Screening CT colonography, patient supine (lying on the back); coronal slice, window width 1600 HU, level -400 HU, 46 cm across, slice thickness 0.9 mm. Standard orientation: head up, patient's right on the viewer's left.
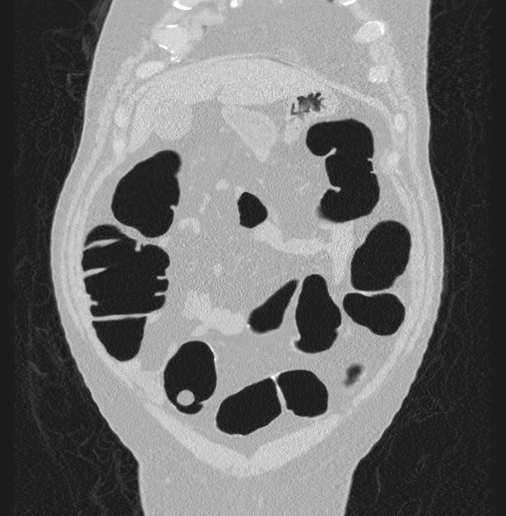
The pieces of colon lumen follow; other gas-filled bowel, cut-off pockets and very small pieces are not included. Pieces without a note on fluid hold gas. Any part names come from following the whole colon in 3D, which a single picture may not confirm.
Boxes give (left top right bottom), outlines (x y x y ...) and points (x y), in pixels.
Colon lumen: 12 pieces.
1. Cecum near the ascending colon, on the patient's right: (82 225 168 315); 4.9 cm wide.
2. Cecum, on the patient's right: (93 317 145 360); 3.3 cm wide.
3. Transverse colon near the right colic (hepatic) flexure, on the patient's right: (112 151 179 236); 5.1 cm wide.
4. Sigmoid colon, on the patient's right: (164 341 215 413) (less an island that is not lumen, at outline (184 388 189 389 195 396 195 401 186 407 180 405 175 400 177 393)); 3.9 cm wide.
5. Sigmoid colon, near the midline: (217 378 280 434); 3.8 cm wide.
6. Sigmoid colon, near the midline: outline (291 281 295 281 295 287 283 310 278 326 264 331 255 330 250 323 252 313 263 306 268 299); 2.2 cm wide.
7. Sigmoid colon, on the patient's left: (278 370 327 415); 3.6 cm wide.
8. Sigmoid colon, on the patient's left: (296 275 340 352); 3.9 cm wide.
9. Transverse colon, on the patient's left: (306 120 378 221); 3.6 cm wide.
10. Descending colon near the sigmoid colon, on the patient's left: (343 293 403 334); 3.6 cm wide.
11. Sigmoid colon, on the patient's left: (349 368 359 378); 0.6 cm wide.
12. Descending colon, on the patient's left: (351 221 410 290); 4.3 cm wide.